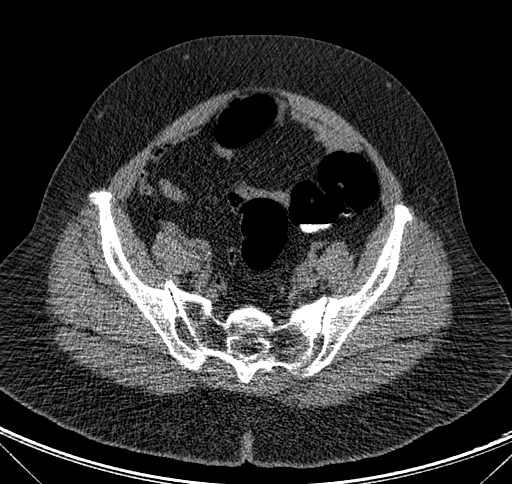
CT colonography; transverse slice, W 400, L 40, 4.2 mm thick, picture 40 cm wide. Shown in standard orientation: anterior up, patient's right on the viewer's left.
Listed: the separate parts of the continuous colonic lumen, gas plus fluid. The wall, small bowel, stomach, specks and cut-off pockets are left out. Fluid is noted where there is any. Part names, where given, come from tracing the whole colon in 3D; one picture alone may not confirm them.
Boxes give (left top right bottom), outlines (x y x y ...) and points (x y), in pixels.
The fluid lies against the back wall of the bowel, so the patient is supine (lying on the back).
Level: about 6 cm below the top of the iliac crests. Colon lumen: 3 pieces.
1. Colon, near the midline: outline (256 100 266 101 270 105 269 117 261 127 246 135 242 140 236 143 225 142 220 131 228 115 232 111); 2.2 cm wide.
2. Colon, near the midline: (243 200 286 264); 3.1 cm wide.
3. Colon, on the patient's left: outline (334 154 344 154 345 159 353 154 359 156 369 168 367 174 373 176 375 194 365 205 353 206 344 195 345 183 337 179 335 185 341 203 332 220 326 227 306 231 300 226 301 221 295 222 292 217 293 191 301 183 310 184 313 187 307 201 311 206 316 205 319 192 327 198 329 194 322 181 321 170 324 161); 2.3 cm wide; about 5% fluid, tagged bright, near 280 HU, up to 8 mm deep, fluid at (300 221 329 231).